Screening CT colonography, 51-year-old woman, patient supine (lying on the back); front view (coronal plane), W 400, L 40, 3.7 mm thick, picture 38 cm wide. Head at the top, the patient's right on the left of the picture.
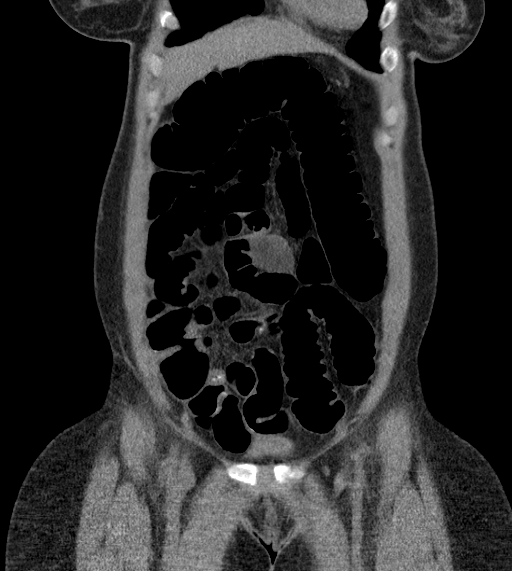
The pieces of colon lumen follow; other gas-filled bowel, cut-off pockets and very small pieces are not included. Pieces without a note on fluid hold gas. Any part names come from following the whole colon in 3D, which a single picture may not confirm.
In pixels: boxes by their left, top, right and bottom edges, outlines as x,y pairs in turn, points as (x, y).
Colon lumen: 4 pieces.
| Part | Side | Place | Width |
| --- | --- | --- | --- |
| cecum | on the patient's right | (l=149, t=312, r=184, b=348) | 1.9 cm |
| transverse colon | across the midline | outline (283,57,315,70,324,87,320,93,331,95,331,108,341,113,338,136,347,139,343,155,352,164,346,174,358,178,356,204,366,207,363,221,371,223,365,242,377,240,384,254,380,286,365,300,333,272,305,178,305,151,293,137,292,117,283,114,289,97,276,109,248,120,242,116,236,136,204,166,173,168,155,160,160,131,166,126,174,134,174,124,182,126,174,110,189,88,206,86,211,73,223,80,227,71,241,74,253,62,264,70,266,61) | 4.3 cm |
| cecum | on the patient's right | outline (185,342,189,342,189,345,203,356,206,361,201,385,186,397,180,397,171,388,162,369,162,364,177,353,185,350,188,347) | 2.8 cm |
| sigmoid colon | on the patient's left | outline (315,287,335,291,366,322,373,349,371,371,361,383,347,383,335,364,334,334,328,329,327,318,316,314,311,306,304,308,307,320,314,326,313,344,320,353,316,362,323,371,319,376,328,382,328,390,334,394,325,403,330,408,337,403,342,405,341,414,324,431,307,427,294,411,294,404,302,396,288,392,292,377,285,370,289,354,283,319,287,307,302,290) | 2.9 cm |